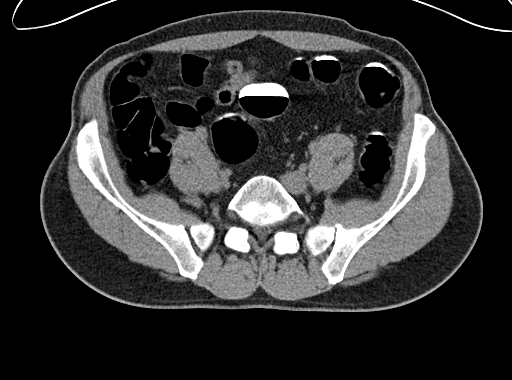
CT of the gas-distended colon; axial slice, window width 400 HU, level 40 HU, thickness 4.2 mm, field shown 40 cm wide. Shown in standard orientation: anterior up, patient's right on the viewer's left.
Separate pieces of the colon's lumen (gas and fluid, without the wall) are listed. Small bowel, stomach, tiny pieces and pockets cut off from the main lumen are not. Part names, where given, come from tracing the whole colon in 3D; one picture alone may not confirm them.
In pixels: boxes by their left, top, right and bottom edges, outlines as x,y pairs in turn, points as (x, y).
Patient prone (lying on the front): fluid settles along the anterior wall.
Height: about 4 cm below the iliac crests. The open lumen of the colon shows in 7 places.
| Part | Side | Place | Width | Content |
| --- | --- | --- | --- | --- |
| cecum | on the patient's right | (l=133, t=155, r=167, b=181) | 1.6 cm | no fluid |
| sigmoid colon | near the midline | (l=212, t=120, r=256, b=162) | 2.7 cm | gas only |
| sigmoid colon | near the midline | (l=240, t=83, r=287, b=116) | 2.5 cm | about 45% fluid, tagged (1100 HU), up to 12 mm deep, fluid at (l=240, t=83, r=287, b=98) |
| sigmoid colon | on the patient's left | (l=294, t=61, r=307, b=78) | 1.0 cm | gas-filled, no fluid |
| sigmoid colon | on the patient's left | (l=313, t=56, r=338, b=80) | 1.8 cm | fluid fills about 15%, contrast-tagged, about 870 HU, up to 4 mm deep, fluid at (l=317, t=56, r=334, b=60) |
| sigmoid colon | on the patient's left | outline (370,63,379,63,383,65,384,72,392,80,397,80,398,82,397,87,392,91,391,96,387,101,388,92,386,90,378,90,375,93,377,102,376,105,369,102,360,84,361,74) | 2.0 cm | fluid fills about 5%, contrast-tagged, about 980 HU, up to 5 mm deep, fluid at (l=367, t=63, r=384, b=68) |
| junction of the sigmoid and descending colon | on the patient's left | (l=362, t=145, r=388, b=180) | 1.7 cm | gas only |